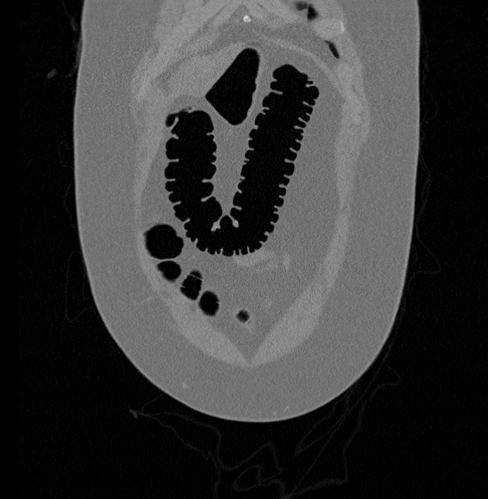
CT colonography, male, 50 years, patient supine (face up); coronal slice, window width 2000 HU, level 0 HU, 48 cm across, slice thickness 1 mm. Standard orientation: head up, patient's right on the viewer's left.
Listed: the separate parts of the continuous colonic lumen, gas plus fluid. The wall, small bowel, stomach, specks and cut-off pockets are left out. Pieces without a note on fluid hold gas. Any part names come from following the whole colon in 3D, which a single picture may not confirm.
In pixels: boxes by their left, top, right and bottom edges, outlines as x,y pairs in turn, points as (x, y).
3 separate pieces of colon lumen.
1. Cecum, on the patient's right: (l=146, t=225, r=182, b=258); 2.9 cm wide.
2. Cecum, on the patient's right: (l=158, t=261, r=180, b=279); 1.6 cm wide.
3. Transverse colon near the hepatic flexure, across the midline: outline (285,65,306,75,312,82,304,86,318,93,313,104,301,102,311,107,307,120,297,117,305,125,293,125,301,138,294,139,297,150,288,147,294,159,283,159,293,170,282,175,286,184,277,185,285,192,278,195,281,205,272,206,277,210,272,211,277,219,269,221,273,228,264,231,258,248,250,251,247,245,244,254,239,248,238,254,233,249,224,255,222,246,218,253,207,246,201,250,198,238,186,234,191,219,175,214,181,201,171,201,173,191,166,188,176,179,167,178,165,170,179,160,166,153,170,138,179,138,172,133,179,117,170,125,167,119,181,111,209,116,212,129,205,134,213,136,215,169,201,179,212,189,199,200,214,197,219,204,212,232,225,215,238,228,231,210,242,209,233,200,243,192,238,185,246,178,241,174,250,160,245,154,255,148,250,133,259,127,256,117,270,109,263,100,283,93,271,83,278,79,274,71); 3.7 cm wide.